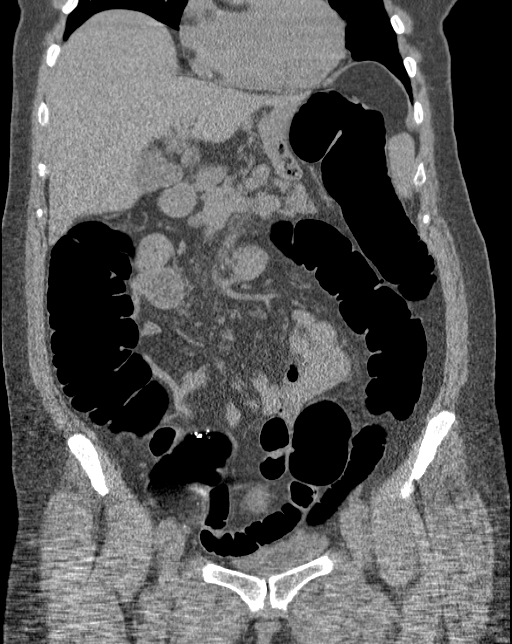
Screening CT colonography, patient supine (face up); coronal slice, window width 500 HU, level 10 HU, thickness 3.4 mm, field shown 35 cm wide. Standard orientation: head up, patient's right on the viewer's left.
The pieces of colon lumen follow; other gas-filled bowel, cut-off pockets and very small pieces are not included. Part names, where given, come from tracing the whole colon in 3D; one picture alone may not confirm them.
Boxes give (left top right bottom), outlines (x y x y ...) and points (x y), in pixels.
6 separate pieces of colon lumen.
1. Colon, on the patient's right: outline (85 224 103 225 129 246 116 249 128 261 128 274 106 269 108 280 124 287 110 296 124 295 131 303 131 312 117 319 132 321 137 337 133 346 118 345 120 354 129 354 110 371 116 375 133 355 147 366 148 380 120 405 125 409 154 383 165 402 148 429 117 429 113 417 97 421 92 415 100 406 79 409 73 402 79 393 68 395 65 388 72 383 58 376 62 366 55 364 52 347 58 329 51 326 48 308 52 252 64 237 81 245 70 232); 4.3 cm wide; no fluid.
2. Colon, on the patient's right: outline (194 433 223 440 227 454 222 459 223 466 216 470 220 477 198 486 205 494 204 510 200 520 190 522 158 510 150 501 146 480 163 457 180 452 183 446 191 443 196 438); 3.5 cm wide; both gas and fluid.
3. Colon, near the midline: (274 225 290 252); 1.1 cm wide; filled with gas.
4. Colon, on the patient's left: (290 404 349 484); 3.6 cm wide; gas only.
5. Colon, on the patient's left: outline (316 94 337 94 346 102 380 116 384 176 418 237 415 243 422 242 426 257 432 260 428 273 432 279 422 296 410 298 402 292 403 281 392 281 383 275 363 250 342 206 327 188 323 160 343 135 343 128 335 131 323 154 313 161 301 157 294 149 294 119); 4.1 cm wide; filled with gas.
6. Colon, on the patient's left: outline (308 220 323 222 346 239 349 253 359 254 377 280 371 291 389 289 405 303 409 314 406 320 419 321 425 342 419 391 409 414 402 418 386 406 375 411 368 403 368 386 379 378 370 374 368 363 372 356 383 353 381 347 368 346 370 328 366 326 358 332 350 326 341 312 341 293 331 293 317 278 319 266 309 268 304 261 292 257 296 226); 3.0 cm wide; filled with gas.